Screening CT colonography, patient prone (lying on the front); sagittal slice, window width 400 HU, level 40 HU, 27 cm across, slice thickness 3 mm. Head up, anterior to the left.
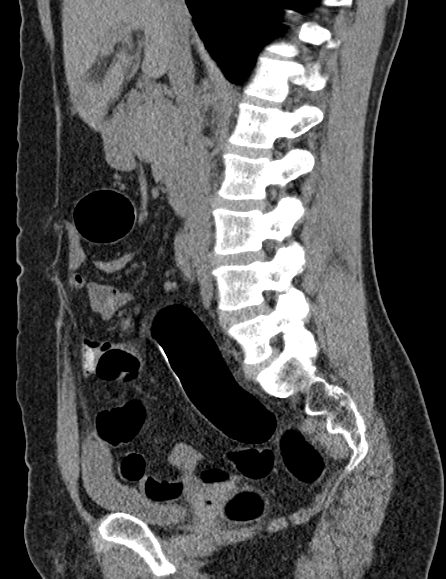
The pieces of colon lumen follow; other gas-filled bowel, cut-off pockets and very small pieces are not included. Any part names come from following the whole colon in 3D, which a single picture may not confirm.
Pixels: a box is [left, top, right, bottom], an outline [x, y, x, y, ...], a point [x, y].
The plane lies 1 cm right of the midline. The open lumen of the colon shows in 4 places.
Transverse colon at [75, 192, 132, 241]: 3.0 cm wide, no fluid. Sigmoid colon near the rectum at outline [171, 307, 191, 312, 212, 340, 233, 382, 272, 416, 273, 428, 266, 439, 234, 438, 207, 417, 189, 396, 154, 331, 158, 316]: 2.9 cm wide, no fluid. Rectum at [230, 496, 258, 518]: 1.3 cm wide, gas only. Upper rectum or lowest sigmoid colon at outline [294, 436, 305, 446, 308, 452, 311, 452, 317, 458, 319, 462, 317, 472, 315, 476, 311, 478, 302, 478, 298, 476, 288, 465, 284, 448, 285, 441, 288, 437]: 1.6 cm wide, filled with gas.